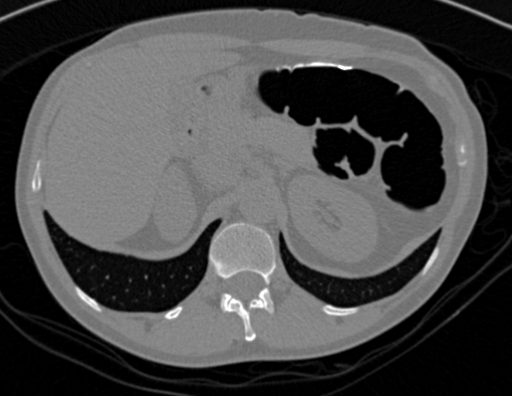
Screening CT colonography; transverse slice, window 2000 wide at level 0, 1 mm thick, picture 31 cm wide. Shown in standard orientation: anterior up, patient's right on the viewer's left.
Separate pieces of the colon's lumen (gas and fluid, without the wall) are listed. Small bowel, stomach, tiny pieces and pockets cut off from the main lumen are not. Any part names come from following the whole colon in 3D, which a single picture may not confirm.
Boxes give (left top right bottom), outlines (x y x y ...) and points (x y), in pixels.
Position: prone, as the fluid layers on the front side.
Height: about 13 cm above the top of the iliac crests. One piece of colon lumen.
| Part | Side | Place | Width | Content |
| --- | --- | --- | --- | --- |
| left colic (splenic) flexure running into the transverse colon | on the patient's left | outline (313 62 350 66 352 70 380 76 398 86 397 95 408 91 426 108 441 134 439 153 444 183 435 202 414 208 387 193 391 186 383 178 381 162 389 147 404 146 409 135 406 131 398 139 383 140 364 129 356 114 348 121 329 123 316 116 312 124 306 125 290 116 287 104 278 112 263 100 259 82 265 73 279 73 282 66) | 3.4 cm | under 5% fluid, contrast-tagged, about 610 HU, up to 5 mm deep, fluid at (281 62 351 70) |
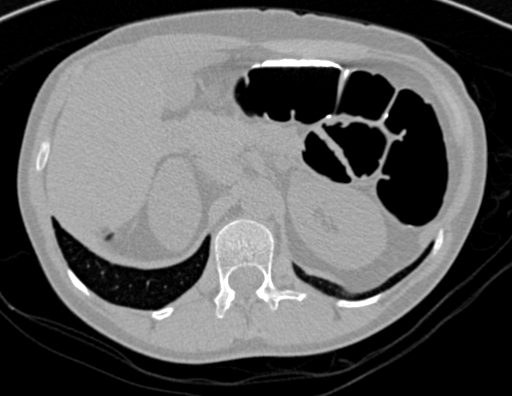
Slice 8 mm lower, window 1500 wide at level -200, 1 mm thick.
The open lumen of the colon shows in 3 places.
| Part | Side | Place | Width | Content |
| --- | --- | --- | --- | --- |
| transverse colon near the left colic (splenic) flexure | on the patient's left | (235 59 339 123) | 3.2 cm | fluid fills about 10%, contrast-tagged, about 1190 HU, up to 7 mm deep, fluid at (253 59 339 69) |
| left colic (splenic) flexure running into the transverse colon | on the patient's left | (336 71 393 119) | 2.5 cm | filled with gas |
| descending colon running into the left colic (splenic) flexure | on the patient's left | (377 90 447 225) | 3.5 cm | gas-filled, no fluid |
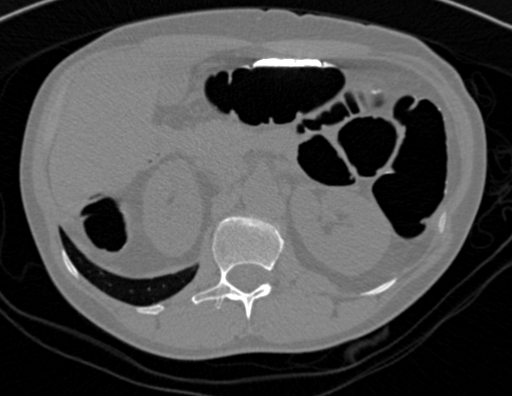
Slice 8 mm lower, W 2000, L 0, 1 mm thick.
3 separate pieces of colon lumen.
| Part | Side | Place | Width | Content |
| --- | --- | --- | --- | --- |
| hepatic flexure | on the patient's right | (82 198 125 250) | 2.2 cm | gas only |
| transverse colon near the left colic (splenic) flexure | near the midline | (206 58 343 124) | 3.6 cm | about 10% fluid, contrast-tagged, about 1490 HU, up to 8 mm deep, fluid at (244 58 332 70) |
| descending colon running into the left colic (splenic) flexure | on the patient's left | outline (404 97 413 99 408 111 427 100 440 113 446 155 442 197 434 210 418 221 423 229 409 237 396 231 373 192 380 177 396 172 393 163 407 128 394 116 394 108) | 3.2 cm | filled with gas |